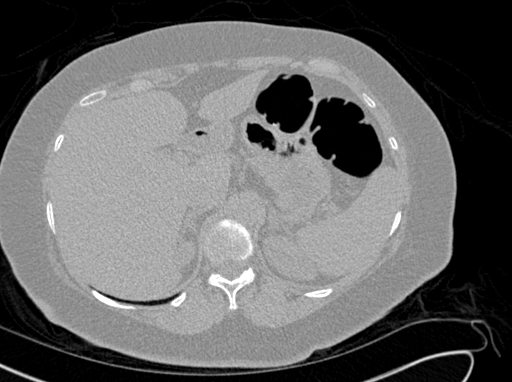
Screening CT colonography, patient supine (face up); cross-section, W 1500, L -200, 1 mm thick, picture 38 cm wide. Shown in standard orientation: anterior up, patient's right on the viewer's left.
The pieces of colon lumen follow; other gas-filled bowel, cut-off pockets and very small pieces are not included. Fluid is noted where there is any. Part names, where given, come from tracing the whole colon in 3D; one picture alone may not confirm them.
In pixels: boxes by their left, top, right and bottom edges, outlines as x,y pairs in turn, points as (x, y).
Level: about 14 cm above the iliac crests. Colon lumen: 2 pieces.
| Part | Side | Place | Width |
| --- | --- | --- | --- |
| transverse colon near the left colic (splenic) flexure | on the patient's left | (l=256, t=75, r=312, b=132) | 3.2 cm |
| left colic (splenic) flexure | on the patient's left | (l=311, t=98, r=381, b=176) | 3.3 cm |